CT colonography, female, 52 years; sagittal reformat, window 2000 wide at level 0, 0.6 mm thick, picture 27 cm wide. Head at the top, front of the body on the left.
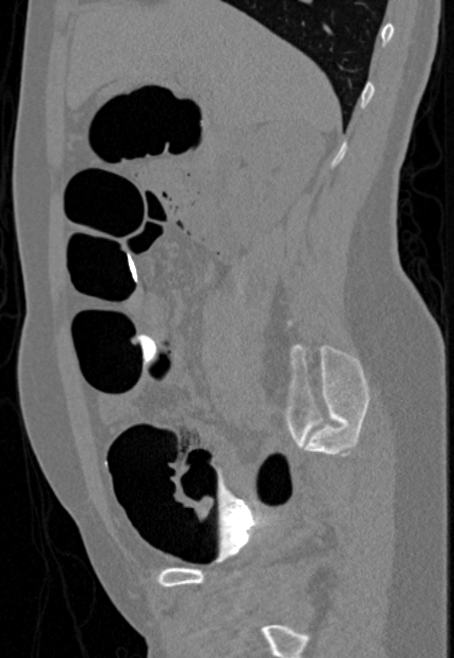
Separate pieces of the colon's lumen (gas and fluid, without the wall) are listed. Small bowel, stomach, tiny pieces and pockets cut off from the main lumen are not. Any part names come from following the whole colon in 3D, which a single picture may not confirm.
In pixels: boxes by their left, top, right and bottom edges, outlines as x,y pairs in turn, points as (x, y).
Patient supine (lying on the back): fluid settles along the back wall.
The plane lies 4 cm right of the midline. Colon lumen: 7 pieces.
1. Colon: (l=65, t=169, r=143, b=237); 3.3 cm wide; gas only.
2. Colon: (l=67, t=233, r=137, b=301); 3.3 cm wide; fluid fills about 5%, tagged bright, near 2020 HU, fluid at (l=126, t=255, r=137, b=279).
3. Colon: (l=72, t=310, r=156, b=392); 3.4 cm wide; fluid fills about 10%, tagged (1620 HU), up to 12 mm deep, fluid at (l=137, t=336, r=156, b=363).
4. Colon: (l=90, t=86, r=200, b=161); 3.6 cm wide; no fluid.
5. Colon: outline (140,425,174,435,176,456,166,463,174,471,169,476,174,485,172,496,183,508,192,508,199,523,217,510,218,500,208,493,199,499,186,495,181,478,190,469,187,459,192,450,209,453,208,465,220,468,224,485,248,506,255,521,243,548,218,563,196,563,163,551,141,536,116,496,108,462,113,442,124,431); 3.4 cm wide; 20% of it is fluid, tagged (1060 HU), up to 27 mm deep, fluid at (l=210, t=466, r=255, b=563).
6. Colon: (l=150, t=354, r=169, b=377); 0.8 cm wide; gas-filled, no fluid.
7. Colon: (l=258, t=455, r=291, b=504); 2.0 cm wide; gas-filled, no fluid.